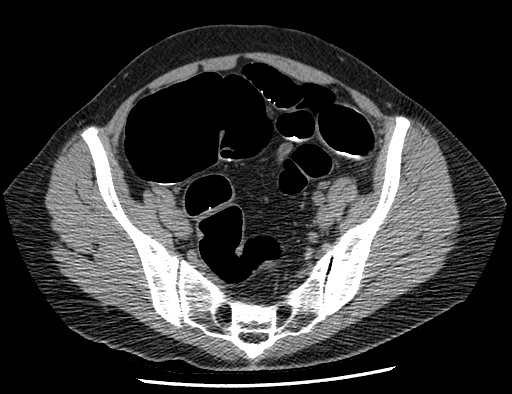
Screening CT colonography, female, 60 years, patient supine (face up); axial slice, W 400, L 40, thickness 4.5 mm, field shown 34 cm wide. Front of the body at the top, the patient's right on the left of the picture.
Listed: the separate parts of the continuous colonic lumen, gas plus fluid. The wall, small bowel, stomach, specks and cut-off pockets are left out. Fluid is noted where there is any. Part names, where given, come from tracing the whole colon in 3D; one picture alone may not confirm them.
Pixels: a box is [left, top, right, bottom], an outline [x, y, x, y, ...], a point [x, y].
Level: about 6 cm below the iliac crests. 4 separate pieces of colon lumen.
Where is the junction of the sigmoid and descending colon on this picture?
On the patient's left, [320, 107, 370, 157], 2.7 cm wide.
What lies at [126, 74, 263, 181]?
Cecum near the ascending colon, 5.8 cm wide.
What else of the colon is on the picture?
Sigmoid colon, on the patient's right, [186, 176, 230, 213], 1.9 cm wide.
Sigmoid colon, near the midline, outline [231, 208, 237, 208, 240, 212, 240, 235, 231, 251, 234, 257, 243, 260, 249, 242, 268, 241, 274, 246, 271, 247, 273, 252, 262, 257, 243, 277, 235, 280, 224, 278, 215, 271, 203, 257, 200, 247, 201, 241, 207, 235, 200, 227, 201, 223], 2.3 cm wide.